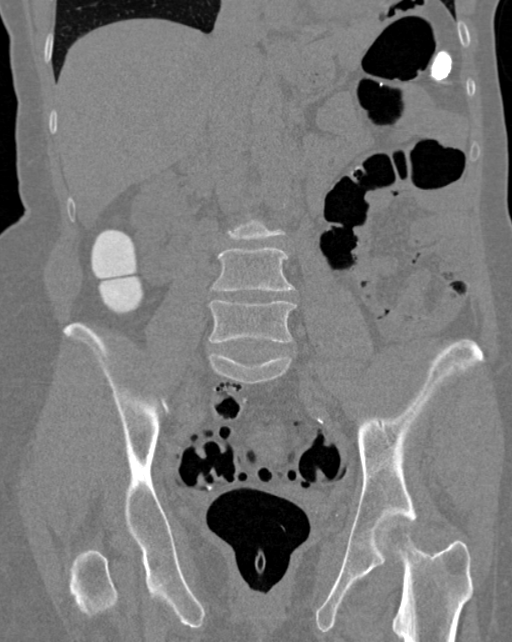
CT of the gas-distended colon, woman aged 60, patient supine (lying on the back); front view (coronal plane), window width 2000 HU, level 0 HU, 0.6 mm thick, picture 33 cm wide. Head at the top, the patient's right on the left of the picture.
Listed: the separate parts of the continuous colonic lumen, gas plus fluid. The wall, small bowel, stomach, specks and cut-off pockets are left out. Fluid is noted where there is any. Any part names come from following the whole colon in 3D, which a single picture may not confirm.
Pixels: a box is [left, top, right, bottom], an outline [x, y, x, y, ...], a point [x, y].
Colon lumen: 11 pieces.
1. Ascending colon near the right colic (hepatic) flexure, on the patient's right: [91, 230, 142, 313]; 2.9 cm wide; filled with fluid, tagged bright, near 610 HU.
2. Sigmoid colon, on the patient's right: outline [209, 442, 215, 443, 220, 453, 224, 453, 228, 447, 230, 448, 234, 470, 232, 473, 233, 479, 229, 481, 222, 474, 218, 475, 213, 465, 207, 472, 212, 478, 211, 482, 206, 479, 207, 476, 202, 471, 199, 471, 194, 484, 186, 484, 179, 470, 184, 452, 191, 447, 201, 460, 205, 460, 207, 456, 205, 445]; 1.3 cm wide.
3. Rectum, near the midline: outline [239, 490, 283, 498, 298, 507, 308, 522, 307, 536, 289, 553, 282, 576, 266, 591, 254, 589, 244, 579, 234, 548, 207, 522, 213, 502, 224, 493]; 4.5 cm wide.
4. Sigmoid colon, near the midline: [216, 397, 238, 416]; 1.0 cm wide.
5. Sigmoid colon, on the patient's left: outline [319, 435, 323, 437, 323, 446, 335, 447, 339, 457, 337, 471, 335, 475, 329, 479, 321, 468, 315, 465, 314, 479, 312, 481, 308, 480, 308, 485, 303, 486, 302, 482, 306, 482, 307, 480, 301, 474, 299, 463, 303, 453, 312, 447]; 1.5 cm wide.
6. Descending colon, on the patient's left: outline [374, 155, 388, 157, 394, 179, 389, 184, 375, 185, 364, 192, 362, 198, 367, 205, 364, 219, 351, 227, 356, 239, 349, 251, 352, 261, 341, 268, 334, 268, 321, 248, 321, 236, 332, 231, 333, 227, 342, 229, 344, 225, 340, 221, 326, 219, 326, 197, 343, 177, 358, 185, 358, 175, 354, 174, 359, 170, 366, 175, 363, 164]; 2.4 cm wide.
7. Descending colon near the left colic (splenic) flexure, on the patient's left: [358, 80, 400, 123]; 2.0 cm wide.
8. Left colic (splenic) flexure, on the patient's left: [362, 16, 434, 79]; 3.3 cm wide.
9. Descending colon, on the patient's left: [394, 152, 405, 178]; 0.6 cm wide.
10. Descending colon, on the patient's left: [411, 140, 464, 188]; 2.6 cm wide.
11. Left colic (splenic) flexure, on the patient's left: [430, 50, 451, 79]; 1.3 cm wide; fluid-filled, almost no gas, tagged bright, near 2080 HU.